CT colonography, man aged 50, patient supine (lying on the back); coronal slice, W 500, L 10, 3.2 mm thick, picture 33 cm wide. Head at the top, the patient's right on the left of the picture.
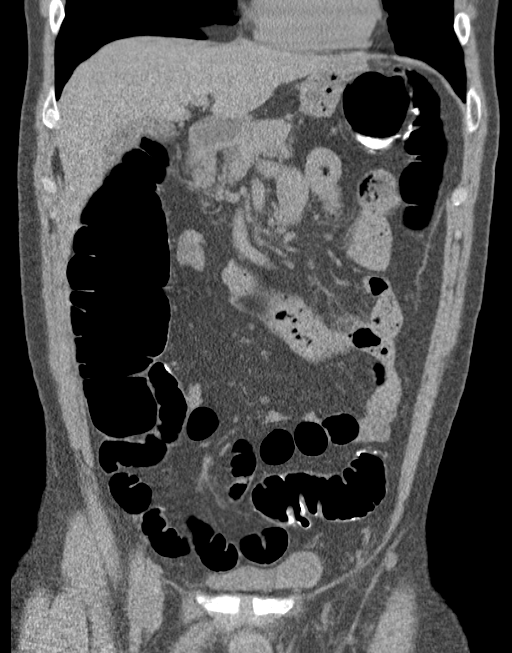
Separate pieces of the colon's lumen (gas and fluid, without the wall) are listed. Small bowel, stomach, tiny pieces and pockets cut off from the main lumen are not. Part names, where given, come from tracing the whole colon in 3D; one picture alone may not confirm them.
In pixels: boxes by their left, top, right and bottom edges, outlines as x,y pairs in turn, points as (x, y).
The open lumen of the colon shows in 6 places.
1. Stretch from the ascending colon to the cecum, on the patient's right: (l=68, t=151, r=168, b=435); 5.1 cm wide; gas-filled, no fluid.
2. Hepatic flexure, on the patient's right: (l=143, t=139, r=166, b=163); 0.7 cm wide; no fluid.
3. Sigmoid colon, on the patient's left: outline (360,456,370,456,381,463,383,486,379,500,371,500,372,508,367,508,363,515,336,515,333,518,325,516,318,488,314,512,310,510,302,489,300,487,297,491,298,515,308,523,305,526,299,520,291,501,285,504,284,517,269,515,254,502,255,489,259,486,266,491,266,479,271,477,280,478,284,483,287,477,296,477,299,474,315,478,318,482,321,479,328,482,336,477,343,486,348,486,345,471,349,469,352,473,358,473,359,467,352,463,362,461); 2.0 cm wide; gas, with bright residue at its wall.
4. Splenic flexure running into the transverse colon, on the patient's left: (l=344, t=74, r=406, b=148); 3.7 cm wide; about 10% fluid, tagged (800 HU), fluid at (l=358, t=135, r=391, b=146).
5. Descending colon near the splenic flexure, on the patient's left: outline (418,77,435,97,434,113,442,144,438,180,429,204,406,200,402,190,404,172,413,164,425,164,429,161,418,158,427,156,427,151,411,153,407,148,412,132,424,129,427,125,415,123,423,116,422,107,416,101); 2.2 cm wide; gas, with bright residue at its wall.
6. Descending colon, on the patient's left: (l=409, t=209, r=427, b=225); 0.9 cm wide; no fluid.